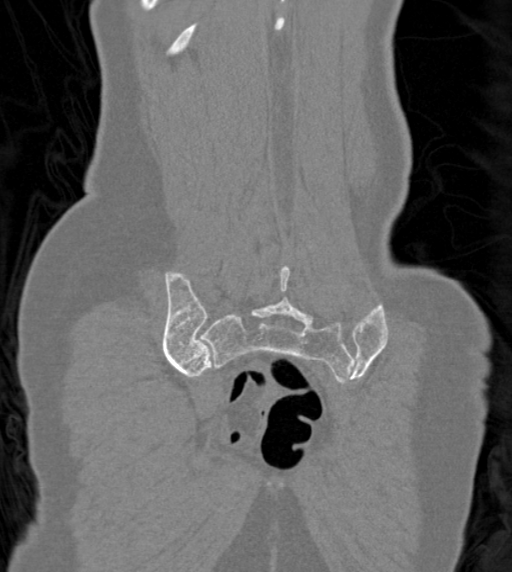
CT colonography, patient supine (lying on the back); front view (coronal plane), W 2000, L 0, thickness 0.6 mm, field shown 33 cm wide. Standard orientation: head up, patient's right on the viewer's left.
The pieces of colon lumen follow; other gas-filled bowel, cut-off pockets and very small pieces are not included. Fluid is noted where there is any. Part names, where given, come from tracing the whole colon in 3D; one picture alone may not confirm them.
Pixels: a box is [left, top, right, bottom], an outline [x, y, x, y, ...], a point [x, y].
The open lumen of the colon shows in 2 places.
1. Loop of colon, near the midline: outline [310, 391, 316, 394, 321, 410, 314, 419, 301, 413, 296, 415, 300, 422, 310, 427, 307, 439, 294, 442, 290, 446, 293, 451, 302, 451, 300, 458, 288, 467, 268, 463, 263, 455, 262, 440, 268, 427, 271, 408, 282, 398, 302, 396]; 2.2 cm wide.
2. Loop of colon, near the midline: outline [280, 360, 286, 361, 295, 367, 304, 378, 307, 385, 304, 387, 296, 387, 295, 389, 292, 389, 291, 387, 281, 384, 273, 374, 273, 367, 275, 366, 273, 364]; 1.4 cm wide.